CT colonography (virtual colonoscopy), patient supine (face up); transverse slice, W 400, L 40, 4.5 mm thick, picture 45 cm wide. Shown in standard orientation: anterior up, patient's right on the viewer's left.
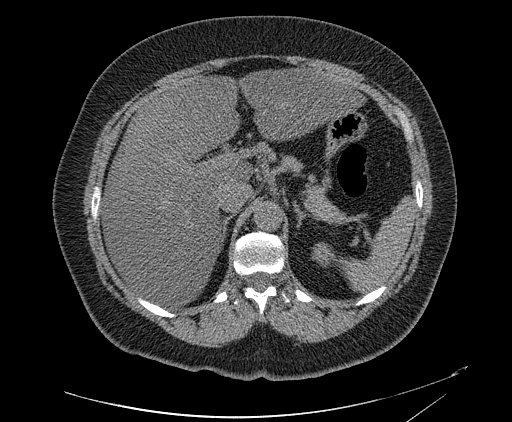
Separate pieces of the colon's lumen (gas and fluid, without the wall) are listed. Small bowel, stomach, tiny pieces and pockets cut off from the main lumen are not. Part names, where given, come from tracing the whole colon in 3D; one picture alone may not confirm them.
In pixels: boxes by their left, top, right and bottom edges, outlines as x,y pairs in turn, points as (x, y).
The slice lies about 13 cm above the iliac crests. The open lumen of the colon shows in one place.
1. Splenic flexure, on the patient's left: (l=339, t=146, r=364, b=195); 2.0 cm wide; gas only.
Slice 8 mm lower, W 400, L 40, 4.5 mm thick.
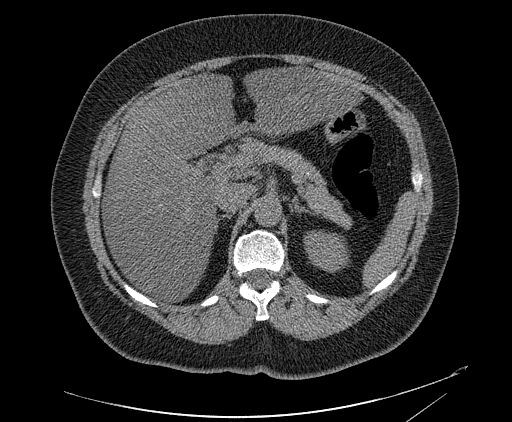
Colon lumen: one piece.
1. Splenic flexure, on the patient's left: outline (358,139,366,141,370,148,368,164,366,166,360,164,356,171,357,175,365,173,370,176,369,187,374,196,374,204,370,209,365,210,365,207,354,206,352,203,354,197,346,195,342,191,335,181,333,173,336,160,344,147,349,142); 2.2 cm wide; filled with gas.
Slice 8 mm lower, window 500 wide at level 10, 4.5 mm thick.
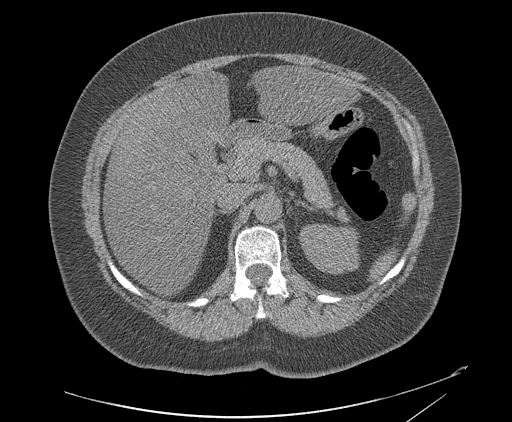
Colon lumen: one piece.
1. Splenic flexure, on the patient's left: outline (364,129,373,133,378,149,370,153,371,160,366,168,350,164,348,166,351,170,348,174,351,177,360,172,367,173,369,180,377,186,375,192,384,195,381,210,372,218,364,218,350,205,338,186,339,181,334,179,332,173,346,143,359,130); 2.7 cm wide; gas only.